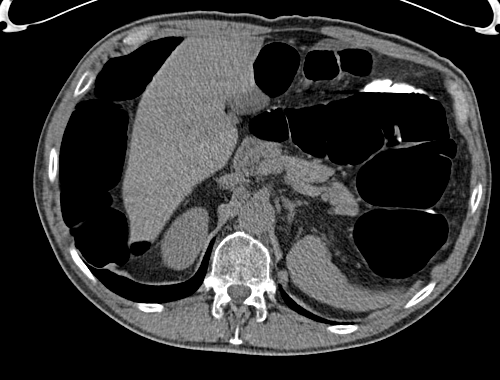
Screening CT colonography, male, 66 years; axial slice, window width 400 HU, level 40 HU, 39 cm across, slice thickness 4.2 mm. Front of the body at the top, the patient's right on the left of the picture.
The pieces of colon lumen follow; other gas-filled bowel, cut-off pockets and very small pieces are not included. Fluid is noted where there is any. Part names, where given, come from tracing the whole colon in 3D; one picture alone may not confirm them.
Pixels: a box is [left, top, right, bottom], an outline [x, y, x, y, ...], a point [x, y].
Patient prone: fluid settles along the front wall.
The slice lies about 14 cm above the iliac crests. Colon lumen: 9 pieces.
1. Colonic loop, on the patient's right: [61, 102, 126, 188]; 4.8 cm wide.
2. Colonic loop, on the patient's right: [61, 193, 109, 225]; 2.1 cm wide.
3. Colonic loop, on the patient's right: [76, 210, 127, 265]; 3.2 cm wide.
4. Colonic loop, on the patient's right: outline [170, 38, 181, 39, 169, 51, 138, 94, 117, 98, 98, 92, 97, 79, 110, 60, 126, 57, 149, 43]; 3.2 cm wide.
5. Colonic loop, on the patient's right: [133, 244, 146, 252]; 0.6 cm wide.
6. Colonic loop, near the midline: [252, 110, 286, 139]; 2.0 cm wide.
7. Colonic loop, on the patient's left: outline [385, 81, 419, 91, 420, 96, 436, 102, 443, 111, 447, 136, 404, 139, 397, 121, 392, 122, 389, 135, 379, 123, 382, 143, 355, 163, 330, 158, 326, 133, 323, 154, 305, 150, 293, 139, 287, 111, 325, 108, 363, 93, 371, 84]; 4.1 cm wide; 5% of it is fluid, tagged bright, near 790 HU, up to 11 mm deep, fluid at [364, 81, 420, 94].
8. Colonic loop, on the patient's left: [355, 210, 446, 275]; 4.8 cm wide.
9. Colonic loop, on the patient's left: [358, 140, 454, 206]; 4.4 cm wide.